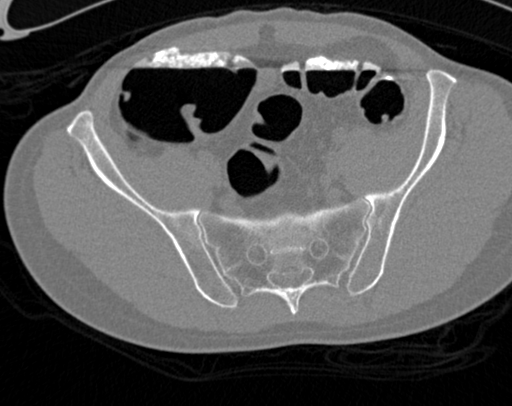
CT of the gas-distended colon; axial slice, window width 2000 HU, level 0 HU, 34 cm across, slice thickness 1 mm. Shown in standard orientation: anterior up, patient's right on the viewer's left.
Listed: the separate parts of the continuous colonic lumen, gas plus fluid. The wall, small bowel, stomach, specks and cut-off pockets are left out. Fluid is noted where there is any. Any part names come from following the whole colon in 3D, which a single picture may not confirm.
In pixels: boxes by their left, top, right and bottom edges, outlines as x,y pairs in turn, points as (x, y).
The fluid lies against the anterior wall of the bowel, so the patient is prone (face down).
Level: about 7 cm below the top of the iliac crests. The open lumen of the colon shows in 5 places.
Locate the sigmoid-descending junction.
On the patient's left, outline (385,75,393,77,393,82,398,87,402,96,402,108,391,118,388,113,382,113,380,115,380,121,375,123,366,116,366,110,361,105,361,101), 2.0 cm wide, about 5% fluid, tagged bright, near 740 HU, up to 5 mm deep, fluid at (l=381, t=75, r=394, b=81).
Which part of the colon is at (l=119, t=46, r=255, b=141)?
Cecum, 3.9 cm wide, fluid fills about 20%, tagged bright, near 740 HU, up to 16 mm deep, fluid at (l=130, t=46, r=254, b=70).
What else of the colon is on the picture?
Sigmoid colon, near the midline, outline (240,150,250,152,256,157,268,175,276,168,275,180,258,192,247,195,239,193,230,182,228,162), 2.4 cm wide.
Sigmoid colon, near the midline, (l=253, t=95, r=301, b=140), 2.4 cm wide.
Sigmoid colon, on the patient's left, outline (318,55,337,61,356,60,359,64,371,62,377,66,377,70,359,89,357,82,361,72,356,71,350,87,332,96,328,96,321,89,312,92,308,86,306,71,297,72,300,87,287,83,282,70,285,65,297,62,304,66,306,60), 2.2 cm wide, about 40% fluid, tagged (790 HU), up to 12 mm deep, fluid at (l=282, t=55, r=377, b=72).
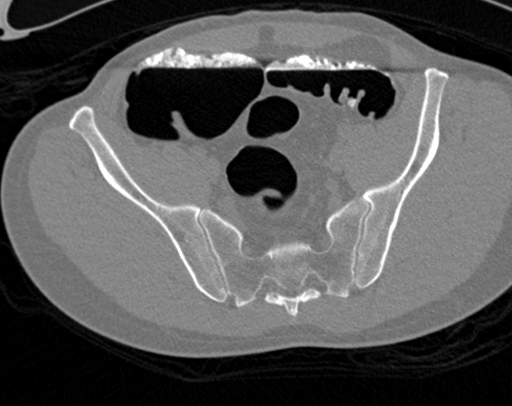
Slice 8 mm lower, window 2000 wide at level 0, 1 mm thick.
5 separate pieces of colon lumen.
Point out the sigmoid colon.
Near the midline, (l=227, t=147, r=295, b=196), 2.7 cm wide; near the midline, (l=247, t=96, r=298, b=136), 2.3 cm wide; near the midline, (l=264, t=197, r=282, b=206), 0.5 cm wide; sigmoid colon near the descending colon, on the patient's left, outline (296,55,327,58,333,65,356,61,376,67,377,72,388,78,394,91,392,103,383,115,375,117,374,110,366,115,359,110,359,103,366,94,363,88,359,88,354,97,349,96,350,88,343,86,336,102,328,81,324,83,321,95,290,83,285,86,272,84,267,77,267,67,283,64), 2.2 cm wide, 30% of it is fluid, tagged bright, near 690 HU, up to 12 mm deep, fluid at (l=266, t=55, r=376, b=72).
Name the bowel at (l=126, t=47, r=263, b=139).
Cecum, 4.7 cm wide, 20% of it is fluid, tagged (740 HU), up to 16 mm deep, fluid at (l=136, t=47, r=256, b=71).
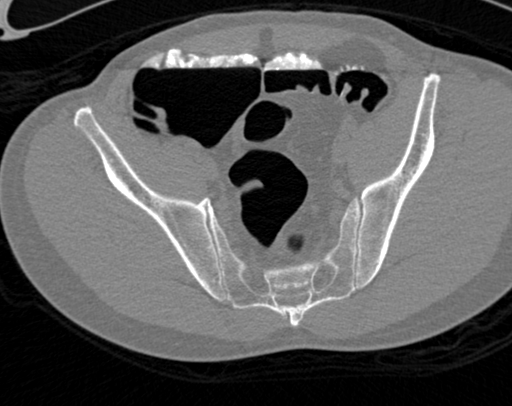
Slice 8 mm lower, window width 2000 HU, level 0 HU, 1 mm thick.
6 separate pieces of colon lumen.
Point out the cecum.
On the patient's right, (l=133, t=48, r=260, b=147), 5.2 cm wide, 20% of it is fluid, tagged bright, near 700 HU, up to 16 mm deep, fluid at (l=139, t=48, r=256, b=71).
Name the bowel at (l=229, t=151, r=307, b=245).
Sigmoid colon near the rectum, 2.9 cm wide.
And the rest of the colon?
Upper cecum or lowest ascending colon, on the patient's right, (l=134, t=118, r=157, b=132), 0.5 cm wide.
Sigmoid colon, near the midline, (l=244, t=101, r=290, b=140), 2.3 cm wide.
Sigmoid colon, near the midline, (l=263, t=53, r=330, b=94), 2.2 cm wide, about 40% fluid, tagged bright, near 770 HU, up to 13 mm deep, fluid at (l=263, t=53, r=323, b=71).
Sigmoid colon near the descending colon, on the patient's left, outline (349,66,360,67,363,72,377,76,386,86,385,94,376,102,370,111,363,106,364,99,370,93,366,86,360,89,357,99,350,101,348,101,346,97,352,90,352,85,348,81,342,84,340,92,337,93,336,84,338,78,342,73,347,72,346,68), 1.3 cm wide, about 5% fluid, contrast-tagged, about 330 HU, up to 4 mm deep, fluid at (l=346, t=66, r=362, b=71).